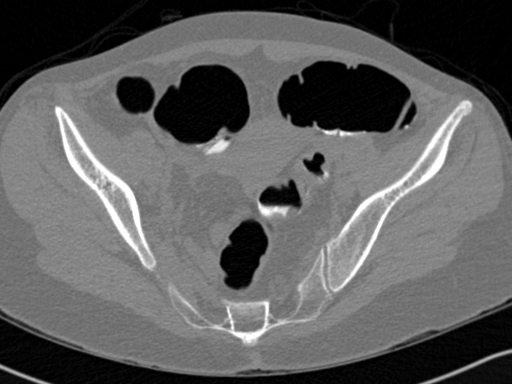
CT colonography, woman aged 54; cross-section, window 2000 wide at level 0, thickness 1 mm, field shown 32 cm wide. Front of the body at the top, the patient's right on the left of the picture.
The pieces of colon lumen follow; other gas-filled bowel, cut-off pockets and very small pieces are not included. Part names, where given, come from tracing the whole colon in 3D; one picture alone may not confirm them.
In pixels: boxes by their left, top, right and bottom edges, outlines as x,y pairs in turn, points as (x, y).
The fluid lies against the back wall of the bowel, so the patient is supine (face up).
The slice lies about 8 cm below the top of the iliac crests. The open lumen of the colon shows in 7 places.
1. Loop of colon, on the patient's right: (l=117, t=78, r=153, b=112); 2.0 cm wide; no fluid.
2. Loop of colon, on the patient's right: (l=154, t=66, r=248, b=142); 3.9 cm wide; no fluid.
3. Loop of colon, near the midline: outline (248,221,260,225,266,238,266,246,258,258,258,264,247,285,236,288,225,281,228,274,220,263,221,257,222,252,232,244,230,235,243,222); 2.1 cm wide; no fluid.
4. Loop of colon, near the midline: outline (290,181,293,182,298,194,299,204,295,205,292,203,291,206,293,208,285,213,270,214,268,212,265,215,263,214,259,208,262,193,268,188,273,188,279,191,283,187,288,189); 1.5 cm wide; about 35% fluid, tagged bright, near 720 HU, up to 9 mm deep, fluid at (l=259, t=201, r=293, b=215).
5. Loop of colon, on the patient's left: (l=279, t=62, r=409, b=135); 4.1 cm wide; 5% of it is fluid, contrast-tagged, about 430 HU, up to 5 mm deep, fluid at (l=323, t=128, r=373, b=135).
6. Loop of colon, on the patient's left: (l=304, t=154, r=323, b=172); 0.6 cm wide; no fluid.
7. Loop of colon, on the patient's left: (l=401, t=104, r=415, b=126); 0.4 cm wide; no fluid.
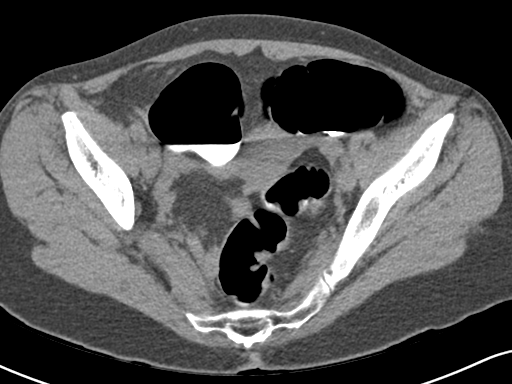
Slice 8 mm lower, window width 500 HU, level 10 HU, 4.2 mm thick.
4 separate pieces of colon lumen.
1. Loop of colon, on the patient's right: (l=150, t=64, r=239, b=164); 4.3 cm wide; fluid fills about 15%, tagged (740 HU), up to 15 mm deep, fluid at (l=165, t=140, r=239, b=164).
2. Loop of colon, near the midline: outline (260,211,279,218,285,231,273,249,265,246,251,248,250,254,254,261,247,264,247,270,255,274,264,267,265,272,256,294,247,300,237,292,225,290,220,277,221,260,230,236,243,221,259,233,264,233,264,228,255,215); 1.8 cm wide; gas-filled, no fluid.
3. Loop of colon, on the patient's left: (l=265, t=60, r=401, b=135); 4.2 cm wide; a little fluid, tagged bright, near 530 HU, up to 4 mm deep, fluid at (l=324, t=130, r=346, b=135).
4. Loop of colon, near the midline: outline (300,168,304,168,309,174,313,169,317,175,322,172,327,179,326,188,317,196,307,193,303,197,296,197,294,200,295,210,289,213,284,210,283,204,277,198,269,200,267,195,278,182,283,178,293,175); 1.5 cm wide; no fluid.
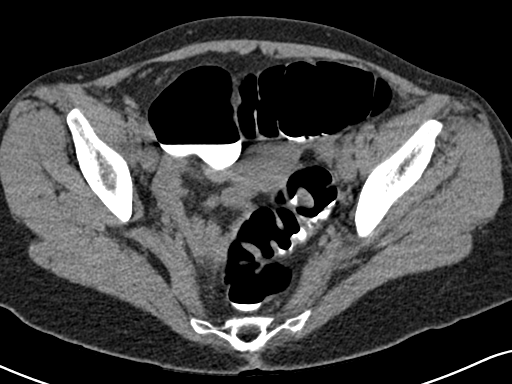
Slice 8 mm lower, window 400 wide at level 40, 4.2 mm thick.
Colon lumen: 8 pieces.
1. Loop of colon, on the patient's right: (l=150, t=68, r=239, b=169); 4.4 cm wide; fluid fills about 20%, tagged bright, near 710 HU, up to 19 mm deep, fluid at (l=159, t=139, r=239, b=169).
2. Loop of colon, near the midline: (l=229, t=265, r=287, b=301); 1.7 cm wide; gas-filled; some tagged residue lies along the wall.
3. Loop of colon, near the midline: (l=230, t=244, r=251, b=257); 0.7 cm wide; filled with gas.
4. Loop of colon, near the midline: (l=240, t=79, r=255, b=133); 0.8 cm wide; gas only.
5. Loop of colon, near the midline: outline (262,210,269,211,274,226,283,234,287,234,288,232,280,212,290,213,297,226,297,230,288,236,288,246,282,247,278,240,272,236,266,239,266,243,271,251,271,255,268,256,264,254,263,249,259,245,241,235,244,224,250,220,253,214); 1.6 cm wide; gas, with bright residue at its wall.
6. Loop of colon, on the patient's left: (l=257, t=63, r=372, b=140); 4.0 cm wide; a little fluid, tagged (270 HU), up to 5 mm deep, fluid at (l=288, t=133, r=312, b=140).
7. Loop of colon, on the patient's left: outline (315,168,322,169,329,175,330,178,324,183,323,190,325,192,334,190,335,195,323,206,322,209,314,214,300,212,300,210,306,211,307,213,311,212,316,207,316,200,313,194,301,183,295,184,293,194,289,187,289,181,292,176,303,172,309,172); 1.3 cm wide; gas-filled; some tagged residue lies along the wall.
8. Loop of colon, on the patient's left: (l=374, t=82, r=387, b=111); 0.8 cm wide; gas only.